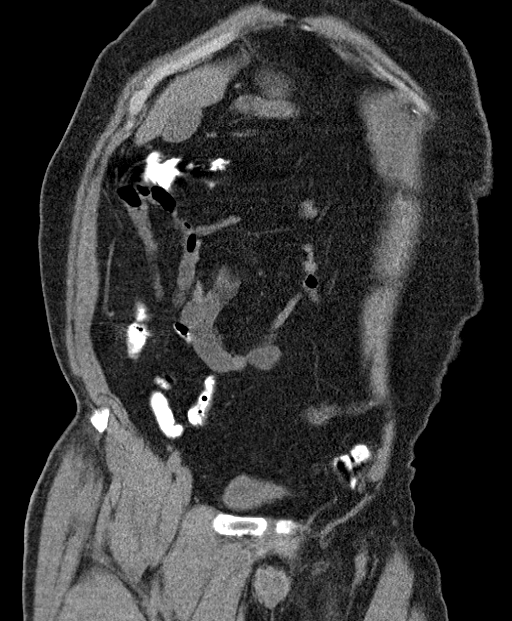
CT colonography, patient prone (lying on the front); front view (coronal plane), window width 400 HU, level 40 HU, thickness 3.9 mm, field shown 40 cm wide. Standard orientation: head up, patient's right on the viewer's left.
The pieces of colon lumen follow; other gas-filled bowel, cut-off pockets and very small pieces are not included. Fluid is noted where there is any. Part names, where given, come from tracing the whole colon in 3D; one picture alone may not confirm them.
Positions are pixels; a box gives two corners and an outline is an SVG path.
Colon lumen: 2 pieces.
1. Transverse colon near the hepatic flexure, on the patient's right: outline M153 153H158L160 157L165 160L178 159L179 161L176 164L178 168L190 164L197 165L198 167L196 170L181 168L179 171L183 174L177 175L171 182L170 186L164 188L145 176L147 166L146 160Z; 2.0 cm wide; fluid-filled, almost no gas, tagged bright, near 1000 HU.
2. Sigmoid colon, on the patient's left: outline M357 446L367 447L370 452V456L368 461L363 465L360 467H356L350 471L343 466L338 458L341 456L349 455Z; 1.5 cm wide; filled with fluid, contrast-tagged, about 630 HU.